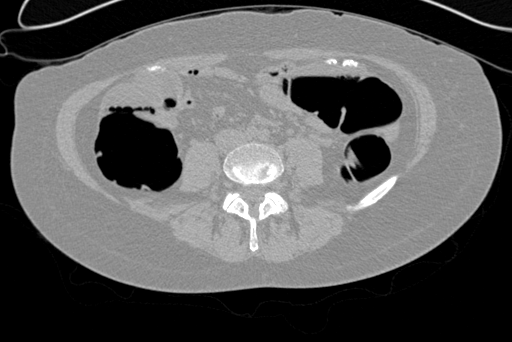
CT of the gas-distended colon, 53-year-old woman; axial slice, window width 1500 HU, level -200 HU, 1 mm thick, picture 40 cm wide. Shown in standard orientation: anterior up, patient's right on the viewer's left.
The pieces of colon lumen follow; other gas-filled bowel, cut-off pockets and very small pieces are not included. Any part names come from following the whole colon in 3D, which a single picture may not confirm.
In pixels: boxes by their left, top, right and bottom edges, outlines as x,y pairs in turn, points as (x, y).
The fluid lies against the anterior wall of the bowel, so the patient is prone.
The slice lies at the top of the iliac crests. Colon lumen: 3 pieces.
1. Cecum near the ascending colon, on the patient's right: (l=95, t=96, r=181, b=190); 5.0 cm wide; 10% of it is fluid, not tagged, about -10 HU, fluid at outline (122,96,124,96,125,97,130,97,131,96,140,96,141,97,141,101,140,102,143,106,142,109,144,111,146,110,148,112,147,114,148,116,148,118,145,121,144,119,143,120,140,118,138,118,132,113,132,112,134,110,129,106,125,106,123,108,119,106,115,108,113,107,110,107,109,108,109,110,110,111,115,111,105,116,104,114,112,105,112,101,113,100,116,100,119,97,121,97).
2. Transverse colon, on the patient's left: (l=286, t=59, r=401, b=132); 4.0 cm wide; about 20% fluid, not tagged, about 30 HU, up to 17 mm deep, fluid at (l=286, t=59, r=372, b=80).
3. Descending colon, on the patient's left: (l=349, t=135, r=390, b=180); 2.4 cm wide; gas only.
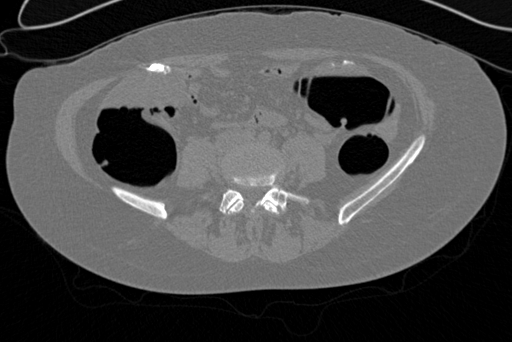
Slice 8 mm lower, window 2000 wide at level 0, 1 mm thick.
Colon lumen: 3 pieces.
1. Cecum near the ascending colon, on the patient's right: (l=92, t=83, r=175, b=185); 4.8 cm wide; fluid fills about 20%, untagged (30 HU), up to 21 mm deep, fluid at (l=103, t=83, r=174, b=109).
2. Transverse colon, on the patient's left: (l=301, t=59, r=388, b=128); 4.3 cm wide; 20% of it is fluid, untagged (30 HU), fluid at outline (328,59,332,63,337,60,356,61,364,66,368,72,368,76,314,77,311,80,308,92,306,86,309,74,314,67,323,64).
3. Sigmoid-descending junction, on the patient's left: (l=339, t=134, r=387, b=173); 2.8 cm wide; gas only.
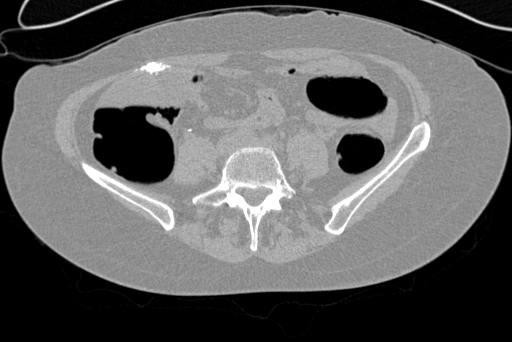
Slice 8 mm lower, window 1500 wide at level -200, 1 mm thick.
The open lumen of the colon shows in 3 places.
1. Cecum near the ascending colon, on the patient's right: (l=94, t=78, r=178, b=182); 4.5 cm wide; 30% of it is fluid, untagged (30 HU), up to 25 mm deep, fluid at (l=97, t=78, r=175, b=109).
2. Transverse colon, on the patient's left: (l=307, t=62, r=386, b=117); 3.6 cm wide; fluid fills about 15%, untagged (20 HU), up to 13 mm deep, fluid at (l=314, t=62, r=362, b=78).
3. Sigmoid-descending junction, on the patient's left: (l=337, t=135, r=383, b=173); 2.8 cm wide; no fluid.